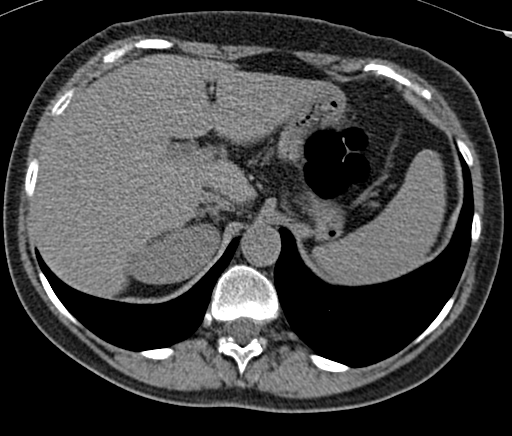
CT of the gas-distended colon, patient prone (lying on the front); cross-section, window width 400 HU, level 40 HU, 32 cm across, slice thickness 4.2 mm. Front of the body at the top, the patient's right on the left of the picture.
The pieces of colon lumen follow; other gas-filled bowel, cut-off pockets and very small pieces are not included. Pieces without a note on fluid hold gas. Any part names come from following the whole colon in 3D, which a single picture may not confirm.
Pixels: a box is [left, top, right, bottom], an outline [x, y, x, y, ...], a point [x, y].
The slice lies about 15 cm above the iliac crests. The open lumen of the colon shows in 2 places.
Descending colon running into the left colic (splenic) flexure, on the patient's left, at outline [325, 137, 333, 141, 340, 140, 343, 147, 339, 160, 341, 164, 346, 162, 348, 156, 356, 155, 365, 165, 358, 177, 342, 180, 334, 192, 326, 195, 317, 191, 310, 183, 307, 170, 313, 161, 311, 157, 313, 156, 310, 154, 312, 152, 310, 152]: 2.2 cm wide. Left colic (splenic) flexure, on the patient's left, at [345, 130, 361, 147]: 0.8 cm wide.
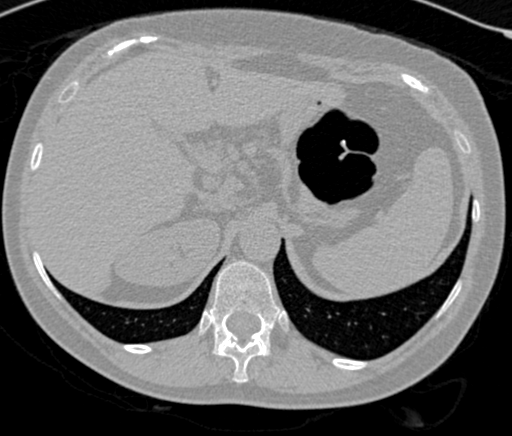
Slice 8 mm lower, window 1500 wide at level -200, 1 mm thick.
Colon lumen: one piece.
Descending colon running into the left colic (splenic) flexure, on the patient's left, at [297, 110, 377, 203]: 2.7 cm wide.
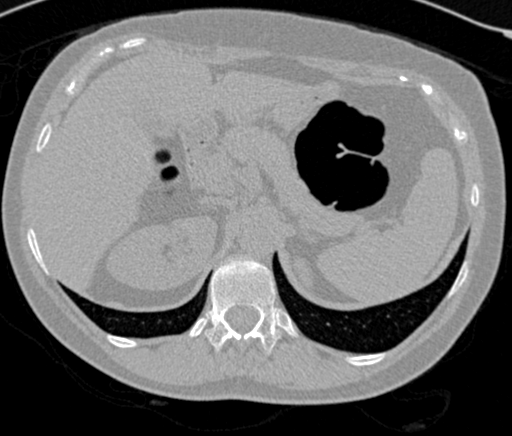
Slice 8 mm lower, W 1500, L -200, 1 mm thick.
2 separate pieces of colon lumen.
Right colic (hepatic) flexure, on the patient's right, at [162, 167, 176, 178]: 0.7 cm wide. Descending colon running into the left colic (splenic) flexure, on the patient's left, at [295, 101, 387, 210]: 3.1 cm wide.